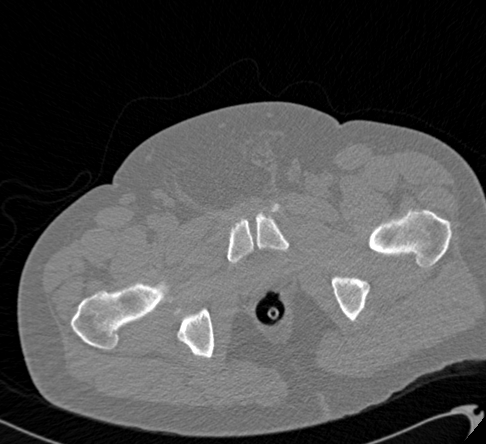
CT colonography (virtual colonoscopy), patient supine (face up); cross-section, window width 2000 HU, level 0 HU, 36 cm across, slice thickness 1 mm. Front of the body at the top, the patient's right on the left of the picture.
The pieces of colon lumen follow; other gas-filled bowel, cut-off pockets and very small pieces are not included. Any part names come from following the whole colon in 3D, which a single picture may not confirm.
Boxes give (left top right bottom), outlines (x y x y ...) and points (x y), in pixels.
Height: about 15 cm below the top of the iliac crests. The open lumen of the colon shows in one place.
1. Rectum: outline (268 293 273 293 271 294 272 295 277 294 277 299 283 307 282 314 279 318 280 312 277 307 275 305 270 305 268 307 266 315 271 320 270 322 272 323 273 321 275 321 272 323 265 323 260 320 256 312 257 306 260 303 260 301 264 299); 0.9 cm wide; gas only.